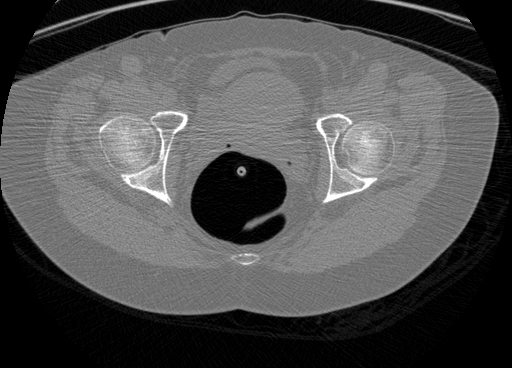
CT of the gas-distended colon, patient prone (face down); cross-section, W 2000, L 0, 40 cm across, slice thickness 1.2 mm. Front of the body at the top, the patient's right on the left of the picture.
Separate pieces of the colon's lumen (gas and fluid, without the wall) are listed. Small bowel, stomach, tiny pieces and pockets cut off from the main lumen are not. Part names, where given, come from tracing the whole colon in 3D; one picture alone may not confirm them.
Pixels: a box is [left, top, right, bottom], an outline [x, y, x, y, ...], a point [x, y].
Height: about 14 cm below the iliac crests. One piece of colon lumen.
1. Rectum, near the midline: [191, 152, 285, 243]; 5.4 cm wide; filled with gas.